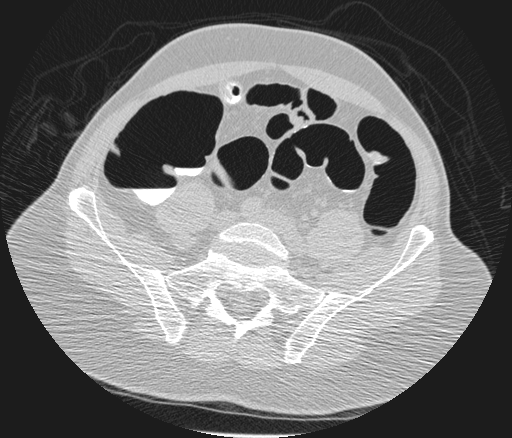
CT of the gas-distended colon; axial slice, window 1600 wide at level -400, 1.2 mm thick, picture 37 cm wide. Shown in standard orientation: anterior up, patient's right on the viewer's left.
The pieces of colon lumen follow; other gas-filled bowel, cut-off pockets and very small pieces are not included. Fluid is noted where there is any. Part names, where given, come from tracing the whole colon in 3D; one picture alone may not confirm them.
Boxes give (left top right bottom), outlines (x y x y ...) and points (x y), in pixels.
The fluid lies against the back wall of the bowel, so the patient is supine (lying on the back).
Level: about 4 cm below the iliac crests. The open lumen of the colon shows in 5 places.
Cecum, on the patient's right, at outline (179 91 214 96 221 103 214 146 203 156 205 161 196 174 179 174 173 165 163 163 162 173 173 177 174 190 161 202 149 204 122 189 123 186 112 184 104 165 109 152 121 155 115 140 143 106): 5.2 cm wide, about 10% fluid, contrast-tagged, about 1280 HU, up to 14 mm deep, fluid at (174 167 202 175) and (124 186 174 204). Sigmoid colon, near the midline, at (218 137 268 189): 3.1 cm wide. Sigmoid colon, on the patient's left, at outline (316 124 337 127 353 142 364 172 359 185 350 192 337 186 326 172 327 156 323 157 320 165 311 165 305 152 295 145 293 148 302 161 299 174 290 178 272 169 279 145 298 131): 2.6 cm wide. Sigmoid colon, near the midline, at (272 178 287 188): 0.6 cm wide. Sigmoid colon near the descending colon, on the patient's left, at outline (369 116 382 120 399 135 414 167 412 199 396 224 391 226 371 224 364 217 365 204 374 180 379 176 374 167 390 159 378 150 366 150 359 140 358 126): 3.0 cm wide.